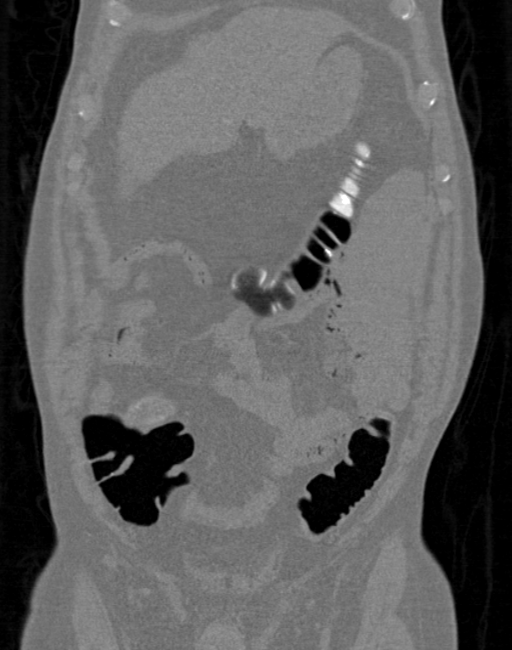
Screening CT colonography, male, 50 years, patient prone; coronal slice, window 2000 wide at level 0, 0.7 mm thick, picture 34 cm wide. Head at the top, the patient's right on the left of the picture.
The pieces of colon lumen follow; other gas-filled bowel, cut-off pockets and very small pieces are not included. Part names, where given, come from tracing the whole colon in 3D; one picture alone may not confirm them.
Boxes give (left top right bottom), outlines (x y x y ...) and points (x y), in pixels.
9 separate pieces of colon lumen.
| Part | Side | Place | Width | Content |
| --- | --- | --- | --- | --- |
| cecum | on the patient's right | outline (144 402 169 407 169 415 158 421 111 418 140 435 179 423 182 428 176 435 187 434 192 440 190 455 173 463 164 473 168 479 183 473 186 481 171 486 163 503 158 495 153 498 157 517 150 524 124 519 120 505 114 506 100 485 124 474 135 459 133 454 128 453 115 469 97 480 92 464 112 460 116 451 90 458 83 433 84 419 132 413 135 406) | 2.7 cm | about 10% fluid, not tagged, about 60 HU, fluid at (98 402 169 422) |
| transverse colon | near the midline | outline (242 270 263 271 266 284 268 282 284 282 280 286 288 294 288 302 272 310 250 303 250 300 238 294 234 287 238 283 239 273) | 1.8 cm | both gas and fluid |
| transverse colon | on the patient's left | (293 256 320 289) | 1.6 cm | no fluid |
| sigmoid colon | on the patient's left | outline (360 429 378 439 383 436 388 443 380 473 372 485 363 490 363 495 348 505 347 513 341 512 334 524 315 532 303 517 299 503 302 499 312 500 307 486 316 476 322 474 334 479 338 464 343 462 349 467 354 466 349 443 355 431) | 2.5 cm | filled with gas |
| transverse colon | on the patient's left | (309 241 327 261) | 0.7 cm | filled with gas |
| transverse colon | on the patient's left | (316 228 335 248) | 0.5 cm | gas-filled, no fluid |
| transverse colon | on the patient's left | outline (328 213 340 217 341 219 348 222 349 233 345 241 341 241 331 228 322 220 322 217) | 1.1 cm | gas only |
| transverse colon | on the patient's left | outline (347 179 352 180 355 183 358 190 355 195 351 197 352 214 348 216 335 213 335 209 331 206 331 202 335 196 339 193 345 192 342 189 342 185 343 182) | 1.3 cm | fluid-filled, almost no gas, tagged (750 HU) |
| sigmoid colon | on the patient's left | (373 420 387 434) | 0.7 cm | gas-filled, no fluid |